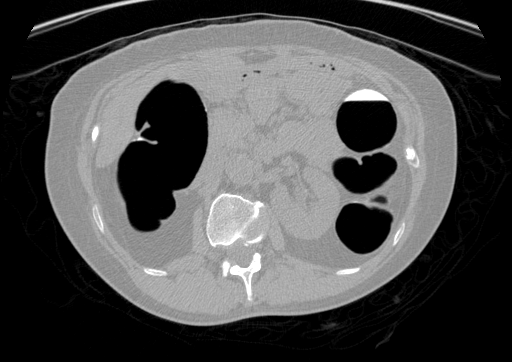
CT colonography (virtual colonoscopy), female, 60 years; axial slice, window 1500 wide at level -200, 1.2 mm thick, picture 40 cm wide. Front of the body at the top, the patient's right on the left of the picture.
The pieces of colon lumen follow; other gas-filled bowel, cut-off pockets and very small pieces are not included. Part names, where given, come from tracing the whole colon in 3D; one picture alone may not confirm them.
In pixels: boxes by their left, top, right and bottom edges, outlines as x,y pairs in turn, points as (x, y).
The fluid lies against the anterior wall of the bowel, so the patient is prone (face down).
Level: about 11 cm above the iliac crests. The open lumen of the colon shows in 4 places.
Transverse colon running into the right colic (hepatic) flexure, on the patient's right, at (l=118, t=81, r=207, b=230): 4.5 cm wide, no fluid. Transverse colon near the left colic (splenic) flexure, on the patient's left, at (l=334, t=153, r=396, b=192): 2.2 cm wide, no fluid. Descending colon, on the patient's left, at (l=336, t=204, r=391, b=252): 3.4 cm wide, gas only. Transverse colon, on the patient's left, at (l=337, t=89, r=395, b=151): 4.4 cm wide, fluid fills about 15%, tagged bright, near 870 HU, up to 11 mm deep, fluid at (l=344, t=89, r=388, b=102).